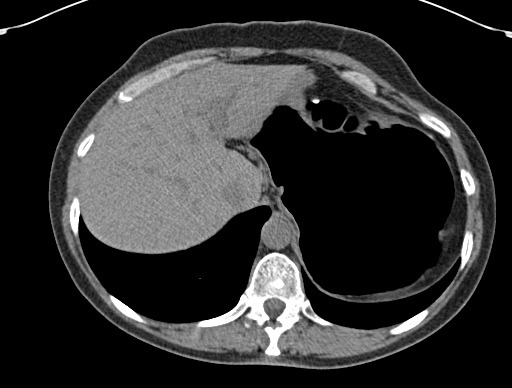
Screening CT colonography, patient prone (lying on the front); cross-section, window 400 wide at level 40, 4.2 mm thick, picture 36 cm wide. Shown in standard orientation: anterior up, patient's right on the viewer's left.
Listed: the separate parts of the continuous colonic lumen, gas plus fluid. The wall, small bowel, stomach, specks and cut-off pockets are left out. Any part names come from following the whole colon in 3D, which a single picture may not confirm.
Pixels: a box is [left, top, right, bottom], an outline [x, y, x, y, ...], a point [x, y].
The slice lies about 17 cm above the top of the iliac crests. The open lumen of the colon shows in 2 places.
Splenic flexure, on the patient's left, at [314, 104, 327, 116]: 0.6 cm wide, no fluid. Splenic flexure, on the patient's left, at [324, 107, 343, 127]: 1.2 cm wide, filled with gas.